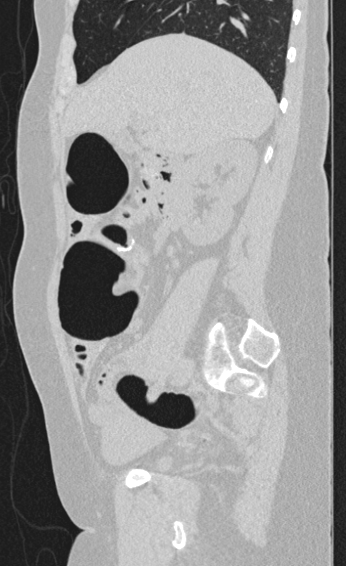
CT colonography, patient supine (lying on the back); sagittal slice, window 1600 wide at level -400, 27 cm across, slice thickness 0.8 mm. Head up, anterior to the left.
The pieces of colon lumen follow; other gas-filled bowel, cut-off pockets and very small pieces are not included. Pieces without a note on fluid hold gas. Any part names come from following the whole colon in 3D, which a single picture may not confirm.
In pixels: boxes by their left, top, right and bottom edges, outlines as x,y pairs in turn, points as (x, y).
The plane lies 5 cm right of the midline. 4 separate pieces of colon lumen.
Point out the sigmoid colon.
Outline (126,376,134,376,143,381,146,386,144,397,149,404,154,403,163,393,187,396,192,403,193,418,186,424,173,428,158,425,138,414,117,391,118,383), 2.6 cm wide.
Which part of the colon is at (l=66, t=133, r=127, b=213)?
Transverse colon, 4.2 cm wide.
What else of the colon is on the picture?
Cecum near the ascending colon, (l=58, t=242, r=137, b=339), 4.5 cm wide.
Cecum, outline (110,225,121,227,126,233,130,233,129,237,132,240,126,241,124,243,125,246,120,243,114,242,102,231,105,227), 1.2 cm wide, fluid fills about 10%, up to 5 mm deep, fluid at (l=126, t=233, r=132, b=241).